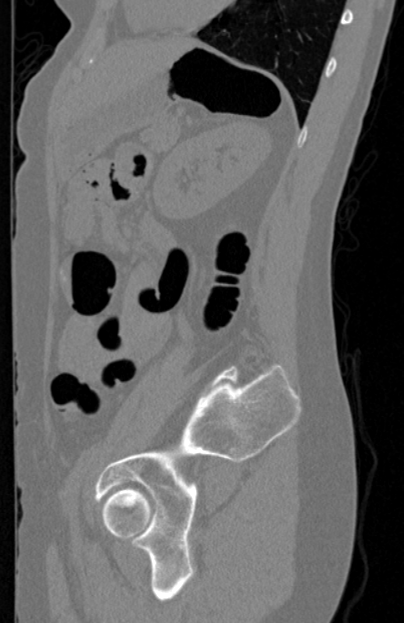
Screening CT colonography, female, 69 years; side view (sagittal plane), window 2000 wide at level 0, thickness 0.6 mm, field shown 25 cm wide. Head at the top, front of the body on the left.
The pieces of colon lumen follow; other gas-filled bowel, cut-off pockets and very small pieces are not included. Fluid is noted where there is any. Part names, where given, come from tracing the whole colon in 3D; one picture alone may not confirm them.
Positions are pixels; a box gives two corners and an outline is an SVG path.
Position: prone (face down), as the fluid layers on the front side.
The plane lies 5 cm left of the midline. Colon lumen: 5 pieces.
1. Sigmoid colon: outline M62 374H68L75 377L79 384H85L95 394L98 400L96 410L90 412L84 411L75 399H70L64 403H57L55 401L52 396L51 385L53 380Z; 1.6 cm wide.
2. Transverse colon: x1=60 y1=252 x2=114 y2=314; 2.9 cm wide; about 15% fluid, untagged (40 HU), up to 9 mm deep, fluid at x1=60 y1=265 x2=74 y2=305.
3. Descending colon: x1=205 y1=287 x2=238 y2=329; 1.6 cm wide.
4. Descending colon: x1=217 y1=233 x2=249 y2=273; 1.8 cm wide.
5. Descending colon: x1=217 y1=276 x2=237 y2=283; 0.5 cm wide.